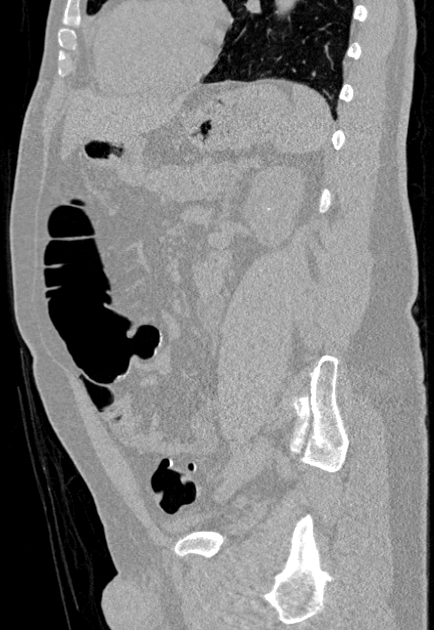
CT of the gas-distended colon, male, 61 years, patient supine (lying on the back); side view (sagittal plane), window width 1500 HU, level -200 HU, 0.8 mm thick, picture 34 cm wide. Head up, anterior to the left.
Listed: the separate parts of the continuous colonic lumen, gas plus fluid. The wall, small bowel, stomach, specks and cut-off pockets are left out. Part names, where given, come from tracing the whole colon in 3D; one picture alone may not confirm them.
Boxes give (left top right bottom), outlines (x y x y ...) and points (x y), in pixels.
The plane lies 5 cm left of the midline. 3 separate pieces of colon lumen.
1. Transverse colon: outline (86 239 93 239 109 286 104 291 110 302 104 301 102 305 129 322 125 336 131 339 141 326 152 326 162 335 155 353 147 358 133 353 125 371 110 382 96 381 76 364 50 317 51 297 46 296 48 291 61 286 46 285 45 269 65 264 45 263 49 243); 4.7 cm wide; under 5% fluid, tagged bright, near 250 HU, fluid at (154 333 162 351).
2. Transverse colon: (48 206 93 237); 2.5 cm wide; gas-filled, no fluid.
3. Sigmoid colon: outline (163 459 168 460 167 469 179 474 180 483 184 486 187 482 192 482 195 491 193 500 189 503 181 504 171 513 167 512 160 504 164 491 154 491 151 483 152 476); 1.8 cm wide; gas, with bright residue at its wall.